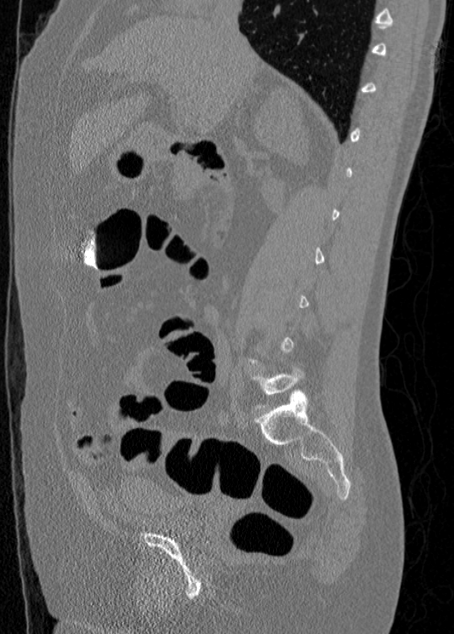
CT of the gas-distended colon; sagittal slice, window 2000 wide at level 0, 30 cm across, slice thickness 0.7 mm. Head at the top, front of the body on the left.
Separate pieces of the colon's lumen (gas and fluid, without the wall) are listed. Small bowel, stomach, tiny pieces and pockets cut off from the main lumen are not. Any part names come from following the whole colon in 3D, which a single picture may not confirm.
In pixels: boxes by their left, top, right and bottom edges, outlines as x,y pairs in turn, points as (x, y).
The fluid lies against the front wall of the bowel, so the patient is prone.
The plane lies 2 cm right of the midline. 5 separate pieces of colon lumen.
Loop of colon at (l=80, t=209, r=140, b=269): 3.0 cm wide, fluid fills about 20%, tagged bright, near 760 HU, up to 15 mm deep, fluid at (l=80, t=229, r=102, b=268). Loop of colon at (l=121, t=428, r=160, b=461): 1.6 cm wide, gas-filled, no fluid. Loop of colon at (l=166, t=439, r=259, b=497): 2.5 cm wide, gas-filled, no fluid. Loop of colon at (l=231, t=513, r=292, b=554): 2.5 cm wide, no fluid. Loop of colon at (l=262, t=464, r=311, b=517): 2.5 cm wide, gas only.